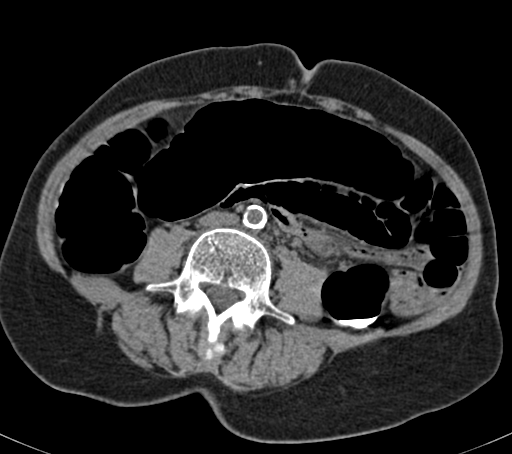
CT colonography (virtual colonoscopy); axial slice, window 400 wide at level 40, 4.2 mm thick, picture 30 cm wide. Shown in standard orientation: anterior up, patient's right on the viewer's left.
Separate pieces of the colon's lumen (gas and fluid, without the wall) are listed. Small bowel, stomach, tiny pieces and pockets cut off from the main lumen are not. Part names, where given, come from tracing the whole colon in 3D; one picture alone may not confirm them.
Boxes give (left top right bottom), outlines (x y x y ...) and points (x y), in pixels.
Position: supine (lying on the back), as the fluid layers on the back side.
Level: about 3 cm above the top of the iliac crests. The open lumen of the colon shows in 4 places.
1. Ascending colon, on the patient's right: (57 157 144 270); 4.0 cm wide; gas-filled, no fluid.
2. Cecum-ascending junction, on the patient's right: outline (128 133 140 136 146 146 144 157 137 162 134 162 130 171 126 171 116 166 98 153 104 146 115 151 116 148 111 142 119 136 124 135 127 138 129 137 130 134); 1.5 cm wide; filled with gas.
3. Transverse colon, across the midline: outline (252 100 320 112 376 134 398 152 402 164 410 167 406 186 391 195 333 177 276 176 248 182 238 180 222 197 186 216 166 219 157 212 148 213 139 202 148 165 186 133 186 127 203 109 212 104); 4.7 cm wide; filled with gas.
4. Descending colon, on the patient's left: (323 266 386 326); 2.9 cm wide; about 10% fluid, contrast-tagged, about 850 HU, up to 7 mm deep, fluid at (337 315 375 326).